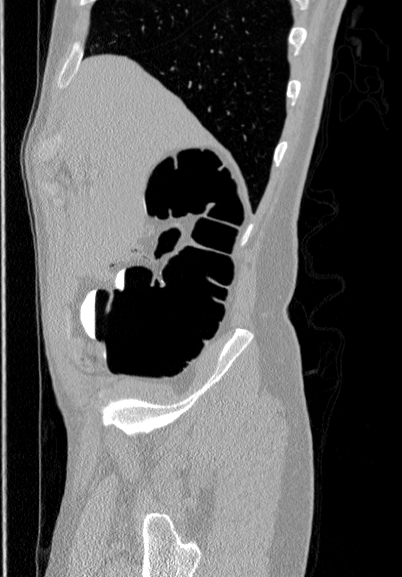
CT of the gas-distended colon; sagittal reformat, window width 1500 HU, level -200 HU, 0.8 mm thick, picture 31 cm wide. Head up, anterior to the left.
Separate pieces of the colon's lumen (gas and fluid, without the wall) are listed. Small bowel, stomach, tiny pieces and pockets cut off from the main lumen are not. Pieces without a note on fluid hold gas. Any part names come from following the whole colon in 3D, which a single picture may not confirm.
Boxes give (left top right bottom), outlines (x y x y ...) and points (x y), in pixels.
Patient prone (face down): fluid settles along the front wall.
The plane lies 11 cm right of the midline. The open lumen of the colon shows in 3 places.
Stretch from the ascending colon to the cecum at outline (187 246 228 256 233 265 228 284 205 277 226 290 224 299 211 296 224 310 215 332 202 338 199 353 172 375 112 372 105 340 91 337 81 321 81 306 87 295 104 290 108 296 103 313 107 315 112 309 114 290 124 290 116 286 117 275 134 266 151 272 150 287 156 280 163 288 163 270): 7.0 cm wide, about 5% fluid, tagged (1000 HU), up to 13 mm deep, fluid at (115 270 126 289) and (81 291 97 337). Hepatic flexure at (146 149 243 224): 3.7 cm wide. Ascending colon near the hepatic flexure at (192 218 237 253): 2.1 cm wide.